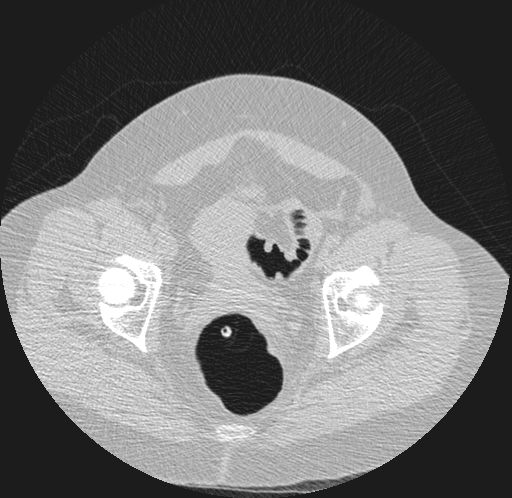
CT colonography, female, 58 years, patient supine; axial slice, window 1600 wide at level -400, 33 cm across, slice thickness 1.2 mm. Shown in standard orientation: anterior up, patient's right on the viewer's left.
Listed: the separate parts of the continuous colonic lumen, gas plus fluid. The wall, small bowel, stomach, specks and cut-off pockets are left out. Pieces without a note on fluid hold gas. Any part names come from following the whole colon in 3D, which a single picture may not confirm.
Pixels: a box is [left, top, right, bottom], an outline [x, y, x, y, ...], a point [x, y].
The slice lies about 10 cm below the top of the iliac crests. The open lumen of the colon shows in 2 places.
1. Colon, near the midline: [196, 314, 282, 414]; 4.3 cm wide.
2. Colon, near the midline: outline [252, 237, 264, 241, 262, 244, 264, 252, 270, 253, 273, 249, 273, 245, 275, 244, 287, 262, 298, 260, 299, 264, 286, 276, 284, 276, 280, 270, 277, 270, 273, 276, 266, 275, 262, 266, 258, 264, 260, 263, 255, 259, 252, 259, 250, 254, 251, 252, 248, 249, 249, 240, 252, 240]; 1.3 cm wide.
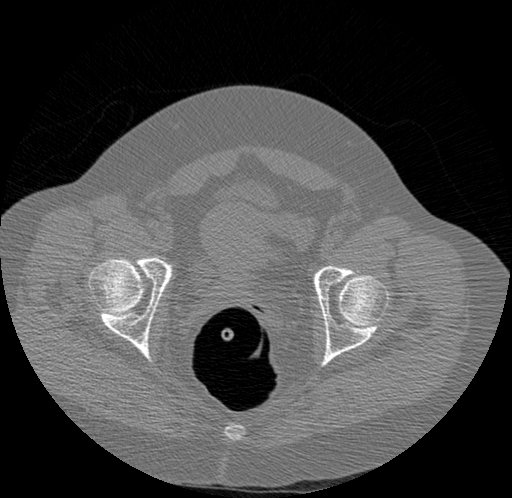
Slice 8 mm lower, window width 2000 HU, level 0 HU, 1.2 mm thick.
Colon lumen: one piece.
1. Colon, near the midline: [193, 308, 275, 410]; 3.5 cm wide.
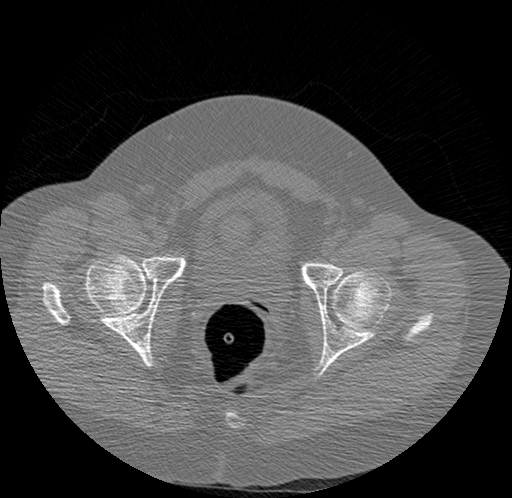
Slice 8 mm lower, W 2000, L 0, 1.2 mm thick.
The open lumen of the colon shows in one place.
1. Rectum, near the midline: [205, 305, 264, 381]; 3.6 cm wide; gas, with bright residue at its wall.